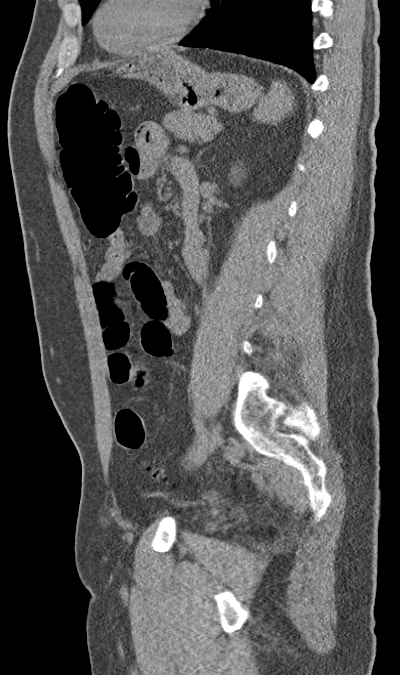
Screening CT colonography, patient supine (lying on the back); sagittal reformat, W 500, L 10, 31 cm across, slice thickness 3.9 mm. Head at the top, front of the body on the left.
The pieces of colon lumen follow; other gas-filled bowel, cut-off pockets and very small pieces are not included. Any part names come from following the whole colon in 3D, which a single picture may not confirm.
Boxes give (left top right bottom), outlines (x y x y ...) and points (x y), in pixels.
The plane lies 4 cm left of the midline. The open lumen of the colon shows in 2 places.
1. Loop of colon: outline (75 86 85 87 95 106 100 101 105 104 103 116 109 112 117 116 118 127 112 130 120 139 109 145 116 147 117 151 110 155 120 158 115 167 122 169 113 177 127 174 130 188 123 199 134 196 132 206 120 214 114 229 105 236 92 233 86 223 72 193 75 186 67 182 62 164 61 154 66 147 61 143 57 125 58 100); 3.9 cm wide; gas only.
2. Loop of colon: (116 411 143 446); 2.0 cm wide; gas-filled, no fluid.